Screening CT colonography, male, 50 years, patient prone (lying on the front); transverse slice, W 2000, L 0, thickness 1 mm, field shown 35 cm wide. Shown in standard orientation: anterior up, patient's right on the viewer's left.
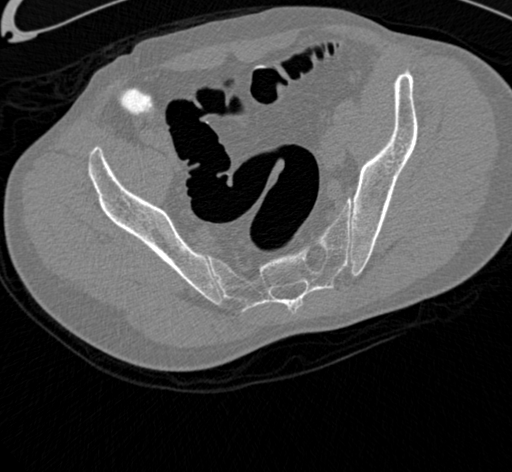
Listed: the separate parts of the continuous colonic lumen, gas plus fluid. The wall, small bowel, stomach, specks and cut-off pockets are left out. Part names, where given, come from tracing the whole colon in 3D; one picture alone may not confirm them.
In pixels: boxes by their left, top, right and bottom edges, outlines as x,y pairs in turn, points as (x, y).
The slice lies about 9 cm below the top of the iliac crests. The open lumen of the colon shows in 3 places.
Sigmoid colon near the rectum, on the patient's right, at outline (203,89,221,91,227,109,234,98,239,104,235,111,207,112,198,117,215,133,228,157,228,168,215,174,217,178,226,175,228,187,233,186,233,176,242,164,261,154,294,145,313,156,318,173,315,200,289,239,278,247,258,246,252,239,251,227,285,167,281,156,275,160,257,198,235,218,214,222,199,217,192,209,186,184,192,176,189,172,201,164,188,164,189,158,180,158,166,111,177,100,192,102,202,110,197,92): 3.1 cm wide, no fluid. Sigmoid colon, near the midline, at (l=251, t=69, r=286, b=103): 1.6 cm wide, no fluid. Sigmoid colon, near the midline, at outline (309,51,310,53,306,55,311,63,311,67,304,72,302,70,299,71,299,76,292,78,282,64,284,62,289,61,296,55,308,53): 1.1 cm wide, gas-filled, no fluid.